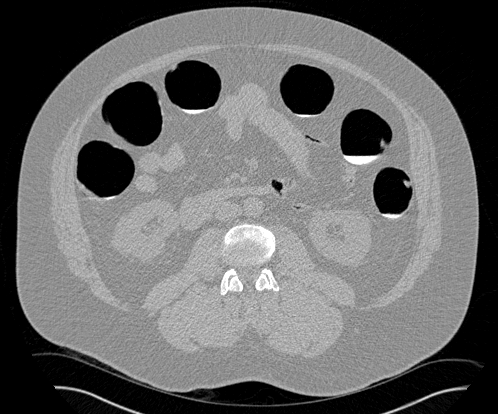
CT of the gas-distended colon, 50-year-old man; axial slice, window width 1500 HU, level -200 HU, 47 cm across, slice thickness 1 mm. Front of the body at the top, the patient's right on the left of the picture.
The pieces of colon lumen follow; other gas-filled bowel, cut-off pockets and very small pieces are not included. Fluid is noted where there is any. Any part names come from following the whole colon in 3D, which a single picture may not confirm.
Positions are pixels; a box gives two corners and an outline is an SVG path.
Patient supine (lying on the back): fluid settles along the posterior wall.
Level: about 6 cm above the iliac crests. 6 separate pieces of colon lumen.
1. Colon, on the patient's right: x1=77 y1=141 x2=134 y2=199; 4.6 cm wide.
2. Colon, on the patient's right: x1=102 y1=82 x2=161 y2=145; 4.8 cm wide.
3. Colon, on the patient's right: x1=165 y1=61 x2=220 y2=113; 4.6 cm wide; fluid fills about 5%, tagged (790 HU), up to 5 mm deep, fluid at x1=183 y1=109 x2=203 y2=113.
4. Colon, on the patient's left: x1=280 y1=65 x2=333 y2=117; 4.5 cm wide.
5. Colon, on the patient's left: x1=341 y1=109 x2=391 y2=163; 3.9 cm wide; 10% of it is fluid, contrast-tagged, about 780 HU, up to 9 mm deep, fluid at x1=344 y1=154 x2=377 y2=163.
6. Colon, on the patient's left: x1=374 y1=168 x2=411 y2=213; 3.1 cm wide; gas, with bright residue at its wall.
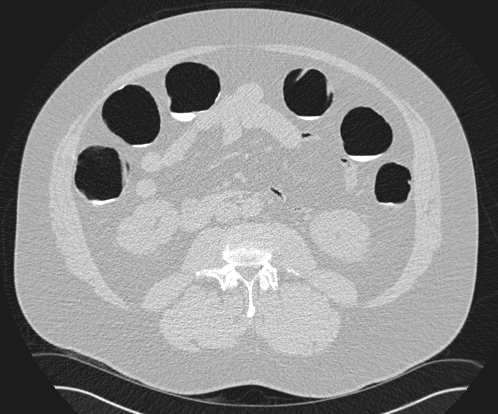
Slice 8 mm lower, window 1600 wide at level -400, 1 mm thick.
The open lumen of the colon shows in 6 places.
1. Colon, on the patient's right: x1=75 y1=147 x2=121 y2=204; 4.2 cm wide; 5% of it is fluid, tagged bright, near 480 HU, up to 7 mm deep, fluid at x1=89 y1=198 x2=106 y2=204.
2. Colon, on the patient's right: x1=102 y1=85 x2=159 y2=147; 4.7 cm wide.
3. Colon, on the patient's right: x1=166 y1=62 x2=219 y2=120; 4.5 cm wide; fluid fills about 10%, tagged bright, near 830 HU, up to 9 mm deep, fluid at x1=172 y1=111 x2=200 y2=120.
4. Colon, on the patient's left: x1=283 y1=69 x2=331 y2=119; 3.6 cm wide.
5. Colon, on the patient's left: x1=341 y1=107 x2=391 y2=160; 4.3 cm wide; 5% of it is fluid, tagged (780 HU), up to 6 mm deep, fluid at x1=350 y1=155 x2=376 y2=160.
6. Colon, on the patient's left: x1=375 y1=163 x2=410 y2=202; 3.0 cm wide; gas, with bright residue at its wall.
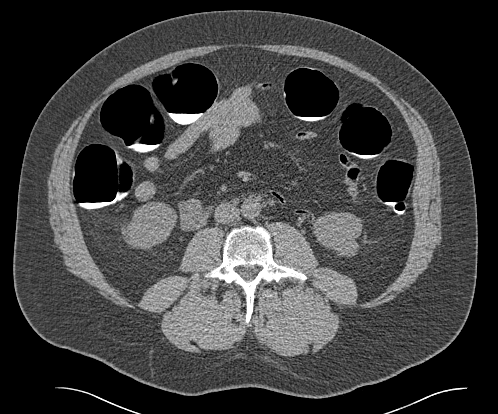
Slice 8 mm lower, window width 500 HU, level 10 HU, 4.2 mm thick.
Colon lumen: 6 pieces.
1. Colon, on the patient's right: x1=74 y1=145 x2=131 y2=208; 4.0 cm wide; 10% of it is fluid, tagged (740 HU), fluid at x1=79 y1=190 x2=126 y2=208.
2. Colon, on the patient's right: outline M128 86L143 88L150 100L146 111L148 125L135 140L143 143L156 125V114L160 120L161 137L157 145L149 150L140 151L129 147L120 135L107 129L101 120L105 102Z; 4.1 cm wide; about 10% fluid, contrast-tagged, about 730 HU, up to 12 mm deep, fluid at x1=129 y1=139 x2=157 y2=151.
3. Colon, on the patient's right: x1=154 y1=64 x2=216 y2=123; 3.6 cm wide; about 10% fluid, contrast-tagged, about 840 HU, up to 11 mm deep, fluid at x1=170 y1=112 x2=202 y2=123.
4. Colon, on the patient's left: x1=285 y1=69 x2=337 y2=120; 4.4 cm wide; under 5% fluid, tagged bright, near 830 HU, up to 5 mm deep, fluid at x1=303 y1=116 x2=318 y2=120.
5. Colon, on the patient's left: x1=340 y1=108 x2=390 y2=157; 3.6 cm wide.
6. Colon, on the patient's left: x1=378 y1=161 x2=411 y2=200; 2.8 cm wide.